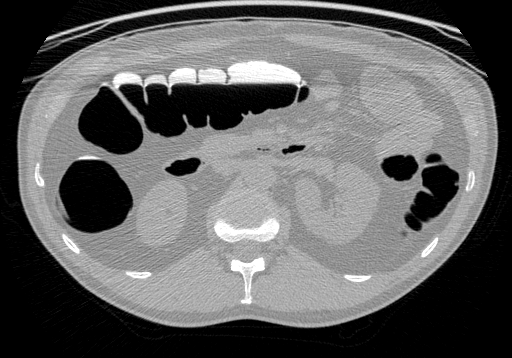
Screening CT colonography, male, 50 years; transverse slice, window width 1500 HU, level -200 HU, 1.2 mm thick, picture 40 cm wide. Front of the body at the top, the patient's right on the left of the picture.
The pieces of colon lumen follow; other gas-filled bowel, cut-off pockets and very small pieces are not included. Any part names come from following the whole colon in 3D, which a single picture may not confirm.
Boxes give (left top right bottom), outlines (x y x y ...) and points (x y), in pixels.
The fluid lies against the front wall of the bowel, so the patient is prone (face down).
Height: about 10 cm above the top of the iliac crests. The open lumen of the colon shows in 4 places.
Ascending colon near the hepatic flexure, on the patient's right, at (60 160 131 232): 4.9 cm wide, gas-filled; some tagged residue lies along the wall. Transverse colon, on the patient's right, at outline (105 83 140 126 141 142 131 151 109 151 86 139 80 132 79 118 83 109): 3.8 cm wide, filled with gas. Transverse colon, across the midline, at outline (246 60 279 64 294 71 307 88 306 96 298 100 301 87 297 86 289 104 258 113 250 109 241 112 238 123 223 129 214 128 208 114 205 125 193 126 183 113 183 131 166 136 148 128 144 115 120 87 112 87 114 77 122 72 144 79 151 75 170 76 182 67 225 70): 3.9 cm wide, 35% of it is fluid, tagged bright, near 530 HU, up to 23 mm deep, fluid at (112 60 304 89). Descending colon, on the patient's left, at outline (440 165 447 166 457 173 457 180 453 183 457 189 437 214 428 216 426 220 418 218 420 226 416 230 406 222 405 217 409 214 415 215 411 207 416 205 415 199 419 192 430 196 434 195 428 187 423 185 422 172 426 168): 2.2 cm wide, no fluid.